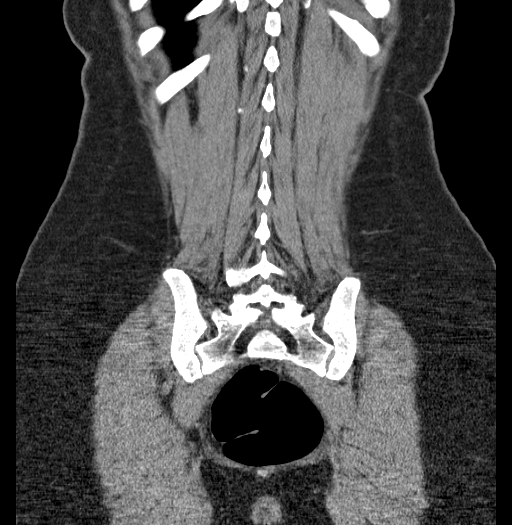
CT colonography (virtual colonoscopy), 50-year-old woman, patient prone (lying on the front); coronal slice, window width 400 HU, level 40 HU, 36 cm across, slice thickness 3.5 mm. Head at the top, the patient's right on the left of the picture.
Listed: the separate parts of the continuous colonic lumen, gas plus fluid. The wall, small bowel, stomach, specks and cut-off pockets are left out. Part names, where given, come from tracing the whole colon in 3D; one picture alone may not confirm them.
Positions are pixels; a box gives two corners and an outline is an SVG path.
Colon lumen: one piece.
1. Rectum near the sigmoid colon, near the midline: x1=212 y1=369 x2=321 y2=464; 4.2 cm wide; no fluid.